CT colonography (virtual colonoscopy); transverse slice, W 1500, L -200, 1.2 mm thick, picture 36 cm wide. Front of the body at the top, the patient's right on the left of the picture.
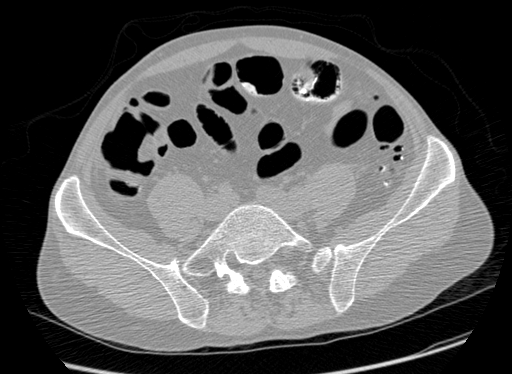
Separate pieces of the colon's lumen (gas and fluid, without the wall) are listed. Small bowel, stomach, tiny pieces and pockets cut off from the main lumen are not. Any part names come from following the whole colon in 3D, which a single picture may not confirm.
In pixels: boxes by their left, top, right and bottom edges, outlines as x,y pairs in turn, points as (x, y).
The fluid lies against the back wall of the bowel, so the patient is supine.
Level: about 4 cm below the iliac crests. 5 separate pieces of colon lumen.
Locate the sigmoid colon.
Near the midline, (l=236, t=56, r=282, b=93), 2.2 cm wide, gas-filled; some tagged residue lies along the wall; on the patient's left, outline (318,61,325,62,327,66,329,64,333,65,334,71,337,73,335,76,333,90,335,96,328,101,308,101,305,99,307,94,309,96,314,95,312,91,315,88,316,83,319,81,321,71,319,70,316,72,312,67,312,65), 1.4 cm wide, about 20% fluid, tagged bright, near 370 HU, up to 7 mm deep, fluid at (l=305, t=93, r=335, b=102).
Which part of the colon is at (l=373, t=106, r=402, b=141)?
Sigmoid-descending junction, 2.0 cm wide, filled with gas.
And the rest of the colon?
Cecum, on the patient's right, outline (126,112,141,123,144,114,158,124,152,133,147,131,144,134,136,151,136,160,139,163,152,162,153,165,148,174,115,167,103,153,102,144,105,136,114,131,120,118), 2.4 cm wide, no fluid.
Cecum-ascending junction, on the patient's right, (l=111, t=181, r=136, b=195), 0.7 cm wide, no fluid.